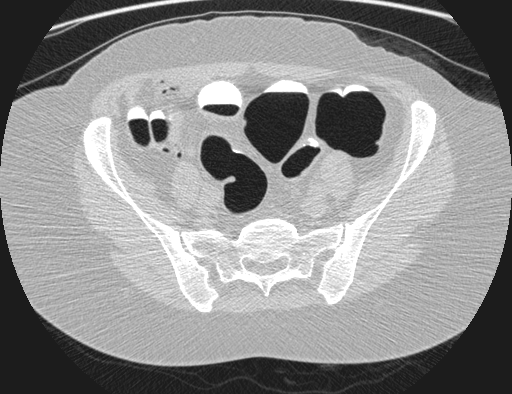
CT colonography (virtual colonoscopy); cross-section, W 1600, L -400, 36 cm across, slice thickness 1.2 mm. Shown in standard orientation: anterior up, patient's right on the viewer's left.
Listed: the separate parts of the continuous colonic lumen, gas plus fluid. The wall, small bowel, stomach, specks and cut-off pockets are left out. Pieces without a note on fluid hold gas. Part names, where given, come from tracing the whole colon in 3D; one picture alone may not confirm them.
Positions are pixels; a box gives two corners and an outline is an SVG path.
Patient prone (lying on the front): fluid settles along the front wall.
The slice lies about 4 cm below the top of the iliac crests. Colon lumen: 6 pieces.
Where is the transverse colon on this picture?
Near the midline, x1=244 y1=80 x2=308 y2=162, 4.0 cm wide, fluid fills about 10%, tagged (870 HU), up to 11 mm deep, fluid at x1=264 y1=80 x2=306 y2=94; on the patient's left, x1=316 y1=85 x2=384 y2=156, 4.4 cm wide, fluid fills about 5%, contrast-tagged, about 780 HU, fluid at x1=329 y1=85 x2=368 y2=97.
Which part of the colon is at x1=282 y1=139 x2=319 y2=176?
Junction of the sigmoid and descending colon, 1.3 cm wide, about 10% fluid, tagged (700 HU), up to 7 mm deep, fluid at x1=307 y1=139 x2=317 y2=148.
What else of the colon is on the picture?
Cecum, on the patient's right, x1=128 y1=107 x2=167 y2=144, 1.4 cm wide, fluid fills about 35%, tagged bright, near 840 HU, up to 11 mm deep, fluid at x1=128 y1=107 x2=167 y2=121.
Sigmoid colon, near the midline, outline M212 136L223 139L233 153L245 156L263 172L266 180L265 191L254 207L237 212L225 204V185L233 183L236 177L230 174L221 179L217 178L204 166L201 159L202 146L204 141Z, 2.2 cm wide.
Sigmoid colon, near the midline, x1=202 y1=81 x2=240 y2=114, 2.3 cm wide, fluid fills about 75%, contrast-tagged, about 1030 HU, up to 18 mm deep, fluid at x1=202 y1=81 x2=240 y2=106.
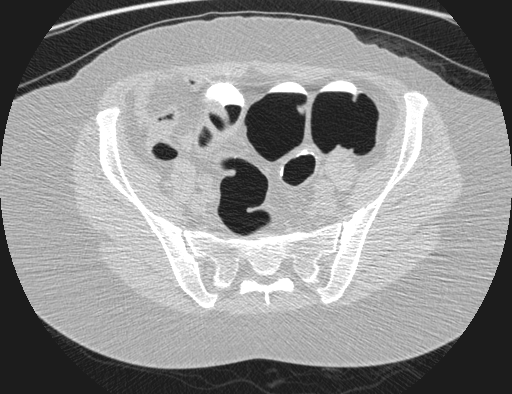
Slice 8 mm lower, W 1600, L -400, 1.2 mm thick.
The open lumen of the colon shows in 5 places.
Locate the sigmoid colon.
Near the midline, x1=218 y1=159 x2=268 y2=234, 2.5 cm wide; near the midline, x1=223 y1=82 x2=242 y2=121, 1.4 cm wide, about 70% fluid, tagged bright, near 1730 HU, up to 18 mm deep, fluid at x1=223 y1=82 x2=242 y2=106.
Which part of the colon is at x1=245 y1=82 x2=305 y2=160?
Transverse colon, 3.8 cm wide, about 10% fluid, tagged (810 HU), up to 10 mm deep, fluid at x1=269 y1=82 x2=305 y2=95.
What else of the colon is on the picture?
Junction of the sigmoid and descending colon, on the patient's left, x1=283 y1=150 x2=314 y2=184, 1.7 cm wide, about 10% fluid, tagged (500 HU), up to 6 mm deep, fluid at x1=296 y1=150 x2=313 y2=157.
Transverse colon, on the patient's left, x1=311 y1=81 x2=377 y2=154, 4.1 cm wide, about 10% fluid, contrast-tagged, about 860 HU, up to 11 mm deep, fluid at x1=320 y1=81 x2=359 y2=95.
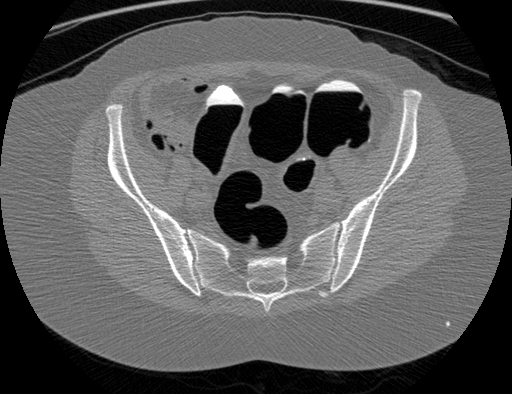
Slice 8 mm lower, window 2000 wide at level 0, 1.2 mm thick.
Colon lumen: 5 pieces.
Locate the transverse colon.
Near the midline, x1=249 y1=85 x2=305 y2=162, 3.6 cm wide, 10% of it is fluid, tagged bright, near 650 HU, up to 9 mm deep, fluid at x1=273 y1=85 x2=304 y2=97; on the patient's left, x1=307 y1=80 x2=369 y2=156, 3.5 cm wide, fluid fills about 15%, contrast-tagged, about 860 HU, up to 10 mm deep, fluid at x1=316 y1=80 x2=360 y2=93.
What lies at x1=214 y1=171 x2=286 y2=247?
Sigmoid colon near the rectum, 2.3 cm wide.
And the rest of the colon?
Sigmoid colon, on the patient's right, outline M220 85L231 88L242 105L238 122L229 136L218 170L213 173L193 150L197 126L209 111L207 100Z, 2.4 cm wide, 20% of it is fluid, tagged bright, near 1250 HU, up to 16 mm deep, fluid at x1=207 y1=85 x2=242 y2=107.
Junction of the sigmoid and descending colon, on the patient's left, x1=284 y1=157 x2=314 y2=191, 1.7 cm wide, about 5% fluid, tagged bright, near 360 HU, up to 4 mm deep, fluid at x1=297 y1=157 x2=307 y2=162.